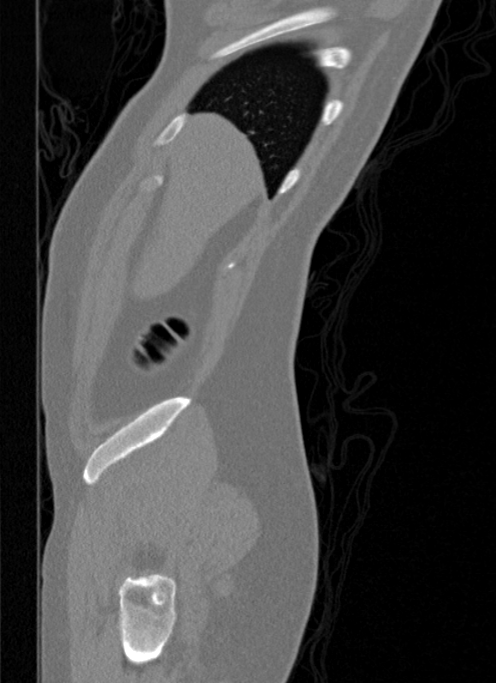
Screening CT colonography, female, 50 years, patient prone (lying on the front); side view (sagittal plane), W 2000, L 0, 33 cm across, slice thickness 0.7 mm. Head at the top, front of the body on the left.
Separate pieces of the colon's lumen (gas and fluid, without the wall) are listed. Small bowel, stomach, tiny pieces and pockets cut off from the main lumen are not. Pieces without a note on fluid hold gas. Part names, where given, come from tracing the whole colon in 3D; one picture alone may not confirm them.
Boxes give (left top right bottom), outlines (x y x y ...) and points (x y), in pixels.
The plane lies 12 cm right of the midline. Colon lumen: 3 pieces.
1. Ascending colon: (144 342 161 358); 0.6 cm wide.
2. Ascending colon: (151 325 173 342); 0.7 cm wide.
3. Ascending colon: (168 319 186 335); 0.8 cm wide.